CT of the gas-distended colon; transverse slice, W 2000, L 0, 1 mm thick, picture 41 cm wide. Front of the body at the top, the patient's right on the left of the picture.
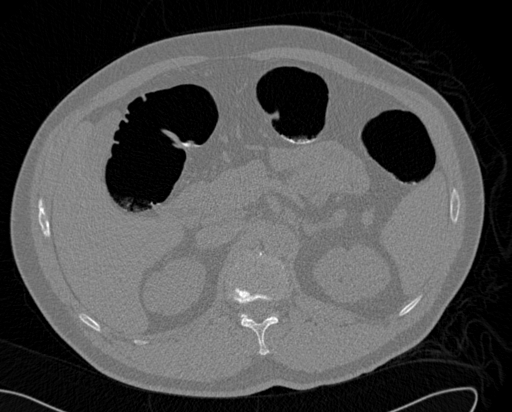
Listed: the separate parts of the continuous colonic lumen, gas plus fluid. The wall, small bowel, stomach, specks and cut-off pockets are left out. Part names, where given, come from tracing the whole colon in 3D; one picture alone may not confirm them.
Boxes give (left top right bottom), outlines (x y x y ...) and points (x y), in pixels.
The fluid lies against the posterior wall of the bowel, so the patient is supine (lying on the back).
Height: about 12 cm above the top of the iliac crests. 3 separate pieces of colon lumen.
1. Loop of colon, on the patient's right: outline (180 85 194 85 208 92 217 111 215 125 199 144 192 139 182 141 171 130 160 129 172 146 184 151 182 168 162 201 147 202 150 207 134 204 131 210 133 198 128 200 131 197 126 196 117 201 106 182 112 147 120 142 114 138 115 133 121 121 129 121 128 106 135 99 140 97 145 102 146 94); 5.4 cm wide; gas, with bright residue at its wall.
2. Loop of colon, on the patient's left: (257 67 327 144); 4.2 cm wide; fluid fills about 5%, tagged bright, near 210 HU, up to 8 mm deep, fluid at (282 135 313 144).
3. Loop of colon, on the patient's left: (362 110 435 181); 4.7 cm wide; gas only.